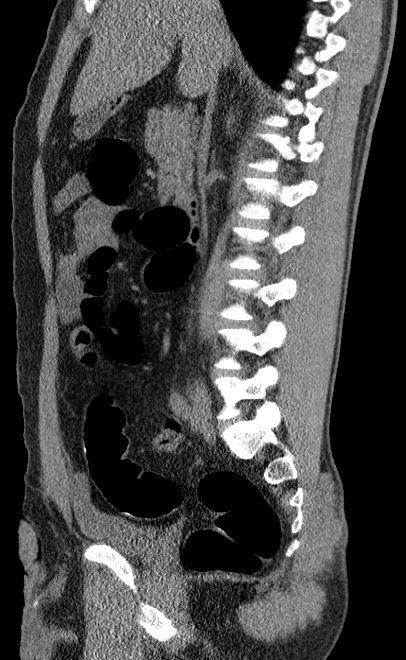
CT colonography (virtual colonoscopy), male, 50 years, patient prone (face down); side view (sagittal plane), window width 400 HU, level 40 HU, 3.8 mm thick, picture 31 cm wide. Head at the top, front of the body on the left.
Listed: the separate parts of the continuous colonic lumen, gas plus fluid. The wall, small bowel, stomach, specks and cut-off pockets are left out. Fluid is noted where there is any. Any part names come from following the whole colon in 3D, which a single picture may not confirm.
In pixels: boxes by their left, top, right and bottom edges, outlines as x,y pairs in turn, points as (x, y).
The plane lies 2 cm right of the midline. Colon lumen: 4 pieces.
1. Sigmoid colon: outline (101,399,107,400,108,409,116,409,122,416,118,432,126,441,118,460,138,467,134,477,137,482,150,473,172,483,180,498,176,505,155,515,137,515,107,498,92,475,86,441,90,412); 2.8 cm wide.
2. Transverse colon: (l=89, t=140, r=137, b=203); 3.2 cm wide.
3. Rectum: (l=185, t=532, r=258, b=572); 2.7 cm wide.
4. Rectum: outline (224,472,236,475,251,486,273,516,277,525,277,543,269,555,264,556,251,549,218,524,220,519,233,512,231,508,213,508,200,496,202,484,208,477); 3.2 cm wide.